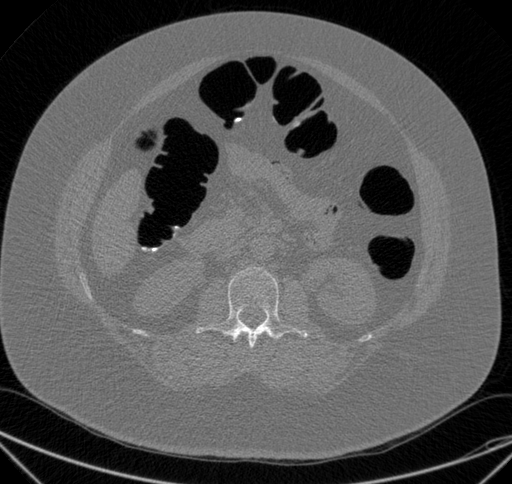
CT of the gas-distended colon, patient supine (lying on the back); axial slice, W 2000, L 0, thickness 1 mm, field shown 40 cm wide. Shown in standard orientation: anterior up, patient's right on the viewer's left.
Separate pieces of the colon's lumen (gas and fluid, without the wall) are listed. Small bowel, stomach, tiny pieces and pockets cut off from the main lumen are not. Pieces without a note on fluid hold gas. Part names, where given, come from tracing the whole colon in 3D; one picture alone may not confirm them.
Positions are pixels; a box gives two corners and an outline is an SVG path.
Height: about 9 cm above the iliac crests. Colon lumen: 8 pieces.
1. Colonic loop, on the patient's right: outline M175 118L207 136L216 147L217 160L211 172L202 173L206 181L198 184L204 188V196L187 221L182 225L167 224L171 236L161 237L156 250H144L139 242L143 237L139 227L145 213L151 215L155 210L146 180L153 167H163L155 161L169 153L163 149L168 136L164 128Z; 3.7 cm wide; a little fluid, contrast-tagged, about 320 HU, up to 5 mm deep, fluid at x1=141 y1=245 x2=158 y2=251.
2. Colonic loop, on the patient's right: x1=139 y1=134 x2=152 y2=147; 0.6 cm wide.
3. Colonic loop, near the midline: outline M229 62L242 64L255 89L252 98L232 109L241 112V115L235 116L230 127H227L226 120L203 100L200 86L208 74Z; 3.3 cm wide.
4. Colonic loop, near the midline: x1=246 y1=57 x2=274 y2=83; 1.7 cm wide.
5. Colonic loop, on the patient's left: outline M286 67L294 69L288 75V80L306 73L315 80L320 91L308 105L288 122L282 124L278 122L274 115V106L279 103V100L274 96L273 86L280 71Z; 2.5 cm wide.
6. Colonic loop, on the patient's left: outline M320 111L326 115L327 123H331L335 127L336 133L332 144L309 157L304 156L306 151L302 147H297L295 151L289 149L285 140L289 133Z; 2.6 cm wide.
7. Colonic loop, on the patient's left: x1=360 y1=166 x2=412 y2=214; 3.4 cm wide.
8. Colonic loop, on the patient's left: x1=369 y1=237 x2=413 y2=278; 2.5 cm wide.
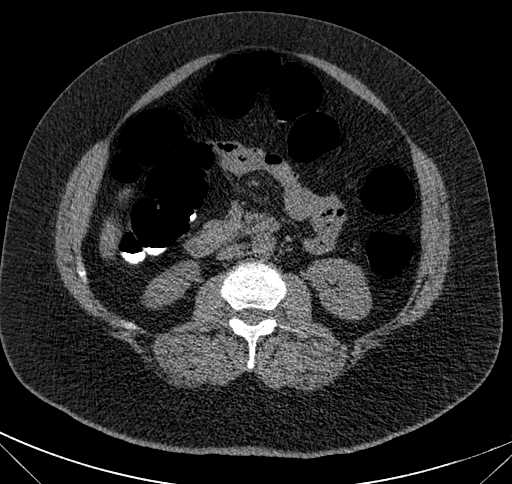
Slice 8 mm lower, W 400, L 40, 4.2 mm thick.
The open lumen of the colon shows in 8 places.
1. Colonic loop, on the patient's right: x1=115 y1=158 x2=136 y2=179; 1.4 cm wide.
2. Colonic loop, on the patient's right: x1=122 y1=111 x2=179 y2=163; 3.5 cm wide.
3. Colonic loop, on the patient's right: outline M184 146L202 147L209 154L206 165H197L201 174H195L206 186L202 201L197 207H190L192 213L185 219L186 229L162 251L145 252L141 259L130 261L123 253L125 239H133L136 253L144 247L134 227L133 209L147 199L153 203L155 212L163 208L159 201L162 196H152L148 188L150 173L161 165L172 166L168 160Z; 3.0 cm wide; about 5% fluid, tagged bright, near 850 HU, fluid at x1=123 y1=245 x2=165 y2=261.
4. Colonic loop, near the midline: outline M257 53L275 55L278 60L277 68L263 89H258L249 73L243 71L242 78L254 93L252 103L241 115L230 117L222 114L206 93L208 79L220 62L233 56L244 57Z; 3.0 cm wide.
5. Colonic loop, on the patient's left: x1=271 y1=64 x2=321 y2=118; 2.9 cm wide.
6. Colonic loop, on the patient's left: x1=289 y1=115 x2=337 y2=161; 2.7 cm wide.
7. Colonic loop, on the patient's left: x1=363 y1=166 x2=413 y2=212; 2.8 cm wide.
8. Colonic loop, on the patient's left: x1=367 y1=234 x2=409 y2=275; 2.2 cm wide.
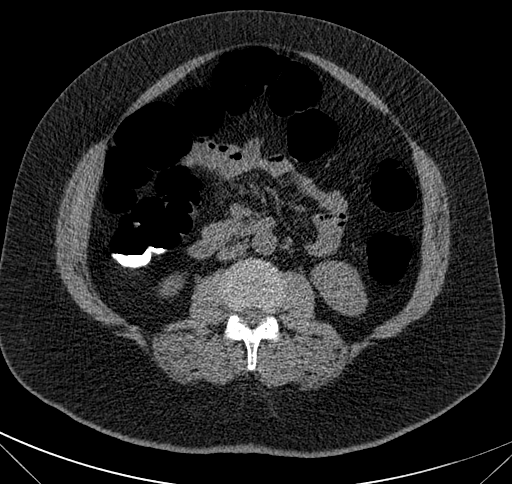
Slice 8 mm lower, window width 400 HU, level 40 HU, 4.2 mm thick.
10 separate pieces of colon lumen.
1. Colonic loop, on the patient's right: x1=106 y1=149 x2=149 y2=186; 2.2 cm wide.
2. Colonic loop, on the patient's right: x1=106 y1=187 x2=133 y2=210; 1.7 cm wide.
3. Colonic loop, on the patient's right: outline M167 171H177L195 183V199L184 197L190 209H181L189 218V229L182 231L177 228L176 242L167 250L152 252L146 263L136 266L123 264L115 255L114 238L126 217L125 224L132 230L142 226L133 211L141 201L156 198L164 211L169 209L172 201L165 198L172 193L162 194L159 187V181Z; 2.7 cm wide; about 15% fluid, contrast-tagged, about 860 HU, fluid at outline M147 245H153L155 247L162 246L168 249L160 252H152L146 263L136 266L121 263L115 255L116 251L118 253H125L128 255L135 253L136 255L142 253L144 250L145 251Z.
4. Colonic loop, on the patient's right: x1=115 y1=104 x2=189 y2=167; 4.5 cm wide.
5. Colonic loop, on the patient's right: x1=179 y1=91 x2=219 y2=132; 2.6 cm wide.
6. Colonic loop, near the midline: x1=214 y1=49 x2=274 y2=112; 2.6 cm wide.
7. Colonic loop, on the patient's left: outline M292 63L303 66L315 76L313 80L316 84H319V94L315 100L313 99L304 107H293L286 114H280L271 107L270 102L275 88Z; 2.8 cm wide.
8. Colonic loop, on the patient's left: x1=289 y1=110 x2=336 y2=159; 3.2 cm wide.
9. Colonic loop, on the patient's left: x1=369 y1=234 x2=409 y2=282; 2.7 cm wide.
10. Colonic loop, on the patient's left: x1=372 y1=170 x2=414 y2=209; 2.3 cm wide.